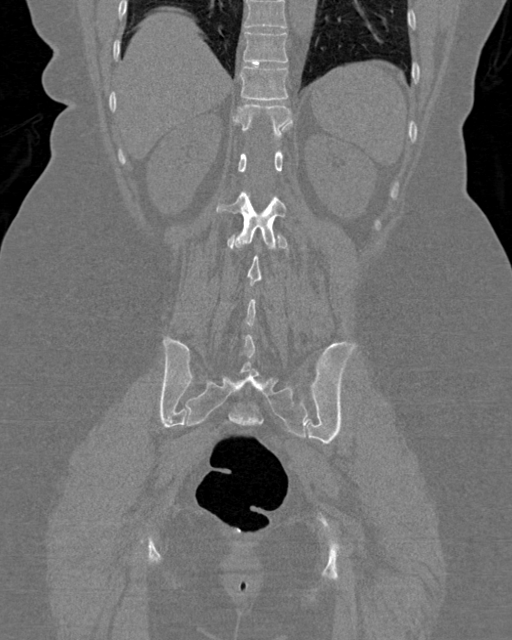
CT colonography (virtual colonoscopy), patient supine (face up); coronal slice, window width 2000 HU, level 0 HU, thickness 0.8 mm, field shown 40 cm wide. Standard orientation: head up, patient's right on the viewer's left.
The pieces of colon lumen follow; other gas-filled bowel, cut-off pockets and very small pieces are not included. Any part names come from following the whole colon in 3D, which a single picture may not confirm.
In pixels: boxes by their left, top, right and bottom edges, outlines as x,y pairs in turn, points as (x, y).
The open lumen of the colon shows in one place.
1. Rectum near the sigmoid colon, near the midline: (l=196, t=437, r=287, b=530); 4.1 cm wide; no fluid.